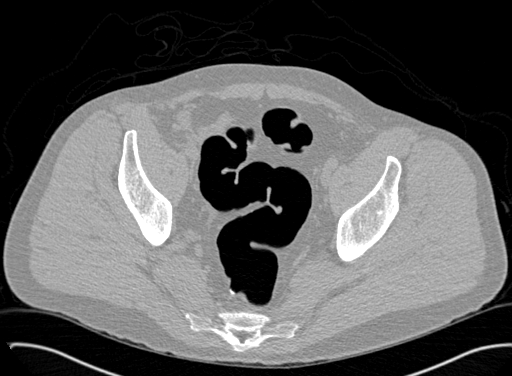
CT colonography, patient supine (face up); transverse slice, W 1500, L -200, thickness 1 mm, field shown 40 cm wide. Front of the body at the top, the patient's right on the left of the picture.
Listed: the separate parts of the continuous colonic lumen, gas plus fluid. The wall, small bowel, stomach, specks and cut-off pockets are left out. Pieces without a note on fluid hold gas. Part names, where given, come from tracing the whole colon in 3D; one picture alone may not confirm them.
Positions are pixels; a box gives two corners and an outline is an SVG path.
The slice lies about 11 cm below the top of the iliac crests. The open lumen of the colon shows in 2 places.
| Part | Side | Place | Width |
| --- | --- | --- | --- |
| sigmoid colon near the rectum | across the midline | outline M232 128L246 134L250 130L251 138L245 140L244 159L235 168L223 167L222 175L234 172L233 183L237 185L242 169L261 162L273 169L283 167L298 172L310 188V206L291 241L281 246L254 240L248 243L252 249L269 251L276 258L275 278L265 303L250 301L242 289H232L217 239L223 227L237 218L265 206L279 215L283 207L270 201L269 185L265 200L226 210L214 207L200 187L203 144L210 137L220 136L236 149L237 144L227 135Z | 3.4 cm |
| sigmoid colon | on the patient's left | outline M274 109H288L295 114L289 121V127L291 129L299 124H304L310 130V142L301 145L299 148L300 151L287 150L292 149L288 141L275 143L265 134L262 120L268 111Z | 2.1 cm |